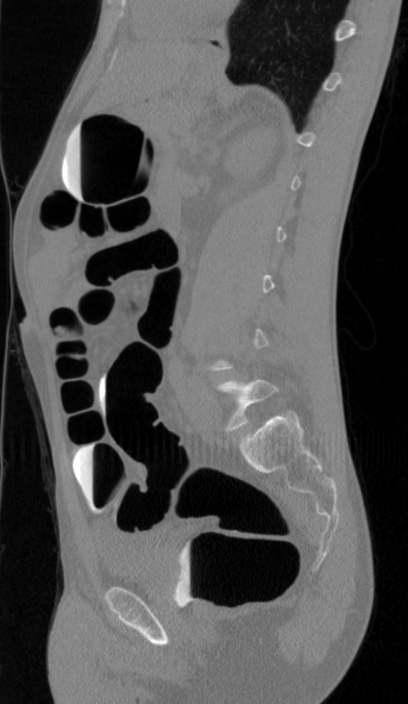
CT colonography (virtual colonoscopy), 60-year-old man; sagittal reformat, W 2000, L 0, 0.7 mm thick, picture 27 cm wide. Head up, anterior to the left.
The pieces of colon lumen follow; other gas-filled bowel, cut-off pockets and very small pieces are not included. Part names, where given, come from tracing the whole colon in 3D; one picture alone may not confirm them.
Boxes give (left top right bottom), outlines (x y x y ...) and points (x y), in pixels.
Patient prone (face down): fluid settles along the front wall.
The plane lies 3 cm left of the midline. 5 separate pieces of colon lumen.
Transverse colon at (62 116 146 203): 5.0 cm wide, fluid fills about 20%, tagged (620 HU), up to 16 mm deep, fluid at (62 124 85 200). Sigmoid colon at (73 444 122 510): 3.2 cm wide, fluid fills about 45%, contrast-tagged, about 790 HU, up to 17 mm deep, fluid at (73 446 97 510). Sigmoid colon at outline (136 342 154 351 161 365 154 391 141 394 156 411 151 425 154 428 161 423 178 437 176 445 184 450 187 461 169 490 167 510 160 520 146 529 134 526 132 531 119 526 118 512 132 485 137 485 141 493 148 491 149 471 144 462 134 459 114 439 99 403 99 386 103 374 110 371 122 351): 3.1 cm wide, under 5% fluid, contrast-tagged, about 800 HU, up to 7 mm deep, fluid at (99 373 108 412). Rectum at (174 532 298 605): 4.6 cm wide, 15% of it is fluid, tagged (510 HU), up to 15 mm deep, fluid at (174 540 195 601). Rectosigmoid region at outline (200 469 230 476 264 494 278 511 286 533 223 528 221 518 214 514 180 516 177 505 181 488): 3.1 cm wide, filled with gas.